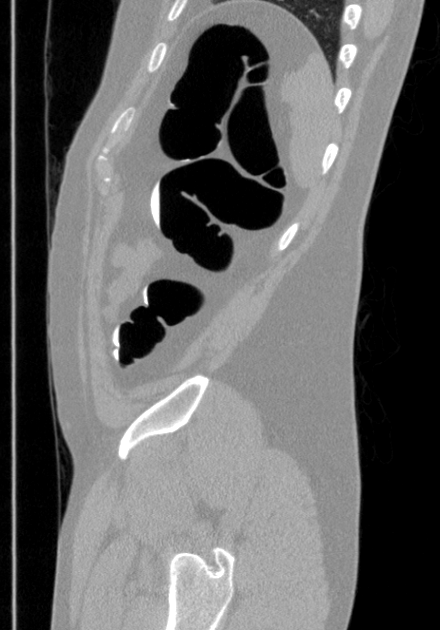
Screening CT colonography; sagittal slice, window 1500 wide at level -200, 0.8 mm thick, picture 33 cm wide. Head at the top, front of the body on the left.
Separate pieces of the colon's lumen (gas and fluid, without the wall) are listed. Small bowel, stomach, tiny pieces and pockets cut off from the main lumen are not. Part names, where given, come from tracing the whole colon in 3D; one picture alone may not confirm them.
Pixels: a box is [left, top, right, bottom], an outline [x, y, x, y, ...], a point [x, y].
Patient prone (lying on the front): fluid settles along the anterior wall.
The plane lies 12 cm left of the midline. The open lumen of the colon shows in 6 places.
1. Colonic loop: outline [162, 280, 194, 288, 200, 297, 198, 307, 174, 324, 168, 324, 157, 315, 155, 318, 164, 332, 160, 340, 145, 354, 132, 357, 128, 363, 115, 359, 113, 350, 116, 346, 112, 340, 115, 327, 133, 324, 132, 312, 141, 306, 149, 306, 149, 287]; 3.0 cm wide; about 5% fluid, tagged bright, near 550 HU, up to 8 mm deep, fluid at [112, 325, 121, 359].
2. Colonic loop: outline [219, 24, 243, 27, 263, 46, 267, 58, 250, 65, 248, 55, 240, 56, 242, 73, 228, 107, 213, 125, 220, 135, 214, 149, 196, 157, 172, 157, 163, 149, 160, 137, 167, 112, 179, 108, 171, 100, 172, 93, 188, 68, 194, 44]; 4.1 cm wide; filled with gas.
3. Colonic loop: outline [203, 159, 223, 160, 242, 177, 282, 196, 280, 211, 271, 224, 246, 228, 220, 220, 195, 193, 179, 192, 206, 214, 206, 227, 215, 225, 219, 228, 217, 236, 229, 238, 229, 260, 218, 269, 207, 268, 189, 253, 177, 249, 161, 227, 162, 178]; 3.6 cm wide; gas-filled; some tagged residue lies along the wall.
4. Colonic loop: [228, 87, 277, 174]; 3.2 cm wide; filled with gas.
5. Colonic loop: [248, 65, 266, 82]; 1.0 cm wide; filled with gas.
6. Colonic loop: [263, 168, 284, 187]; 1.2 cm wide; gas-filled, no fluid.